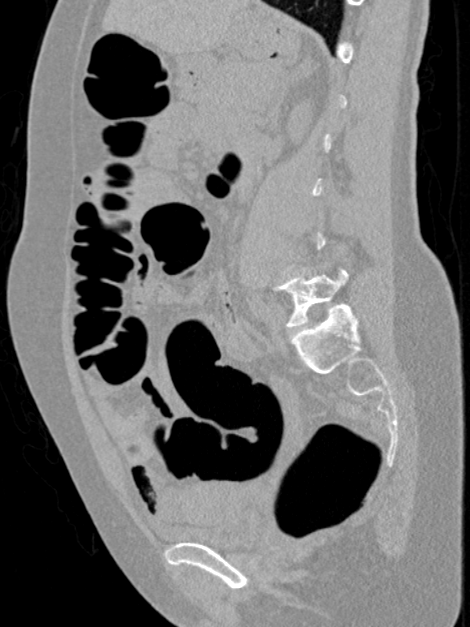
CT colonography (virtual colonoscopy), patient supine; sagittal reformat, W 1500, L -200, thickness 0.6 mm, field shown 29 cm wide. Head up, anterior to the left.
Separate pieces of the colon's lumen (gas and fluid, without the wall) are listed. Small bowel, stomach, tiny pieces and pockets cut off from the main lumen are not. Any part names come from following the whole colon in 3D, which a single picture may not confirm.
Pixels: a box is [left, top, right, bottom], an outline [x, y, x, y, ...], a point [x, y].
The plane lies 3 cm left of the midline. 11 separate pieces of colon lumen.
Loop of colon at outline [85, 202, 94, 207, 103, 228, 112, 229, 130, 242, 129, 252, 117, 247, 111, 249, 131, 259, 132, 268, 122, 281, 99, 278, 100, 282, 118, 288, 121, 297, 118, 307, 104, 305, 100, 309, 118, 312, 119, 317, 102, 342, 77, 354, 75, 318, 88, 309, 80, 303, 82, 296, 76, 285, 88, 276, 78, 273, 80, 263, 72, 257, 72, 250, 74, 246, 89, 245, 88, 241, 74, 238, 77, 231, 89, 227, 77, 221, 77, 210]: 2.1 cm wide, filled with gas. Loop of colon at outline [130, 317, 141, 322, 146, 336, 144, 359, 138, 371, 127, 380, 112, 384, 105, 380, 94, 361, 87, 368, 82, 368, 79, 361, 81, 358, 96, 356, 118, 346, 117, 335, 119, 332, 128, 331, 123, 323]: 2.1 cm wide, gas only. Loop of colon at [84, 34, 168, 119]: 3.6 cm wide, gas-filled, no fluid. Loop of colon at [103, 121, 144, 155]: 1.9 cm wide, gas-filled, no fluid. Loop of colon at [104, 194, 125, 209]: 0.9 cm wide, gas-filled, no fluid. Loop of colon at [107, 164, 130, 185]: 0.9 cm wide, filled with gas. Loop of colon at [141, 203, 208, 274]: 3.3 cm wide, gas-filled, no fluid. Loop of colon at outline [188, 321, 199, 322, 210, 332, 219, 352, 213, 362, 215, 366, 229, 366, 247, 375, 251, 385, 266, 386, 277, 401, 282, 421, 279, 444, 266, 470, 248, 479, 201, 479, 193, 471, 191, 475, 177, 477, 169, 470, 157, 444, 158, 429, 163, 430, 162, 440, 167, 442, 174, 422, 189, 417, 217, 430, 222, 450, 228, 449, 229, 434, 249, 443, 259, 440, 253, 425, 226, 428, 196, 414, 176, 389, 166, 347, 174, 328]: 3.4 cm wide, gas-filled, no fluid. Loop of colon at [207, 175, 228, 197]: 1.1 cm wide, filled with gas. Loop of colon at [220, 155, 239, 180]: 1.1 cm wide, filled with gas. Loop of colon at [275, 425, 380, 536]: 4.7 cm wide, gas only.